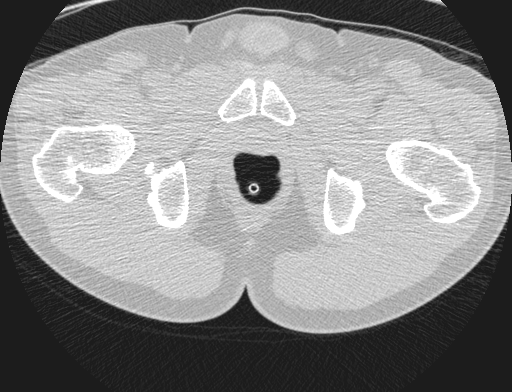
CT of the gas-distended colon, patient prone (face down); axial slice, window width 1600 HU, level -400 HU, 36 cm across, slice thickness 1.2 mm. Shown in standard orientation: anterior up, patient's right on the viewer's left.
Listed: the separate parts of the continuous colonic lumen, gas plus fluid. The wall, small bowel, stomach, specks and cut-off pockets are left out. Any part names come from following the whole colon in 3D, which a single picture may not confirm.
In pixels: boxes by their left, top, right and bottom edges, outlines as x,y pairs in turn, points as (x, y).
The slice lies about 18 cm below the iliac crests. One piece of colon lumen.
Rectum, near the midline, at (l=234, t=146, r=279, b=203): 2.1 cm wide, fluid fills about 10%, untagged (70 HU), up to 8 mm deep, fluid at (l=256, t=146, r=275, b=156).